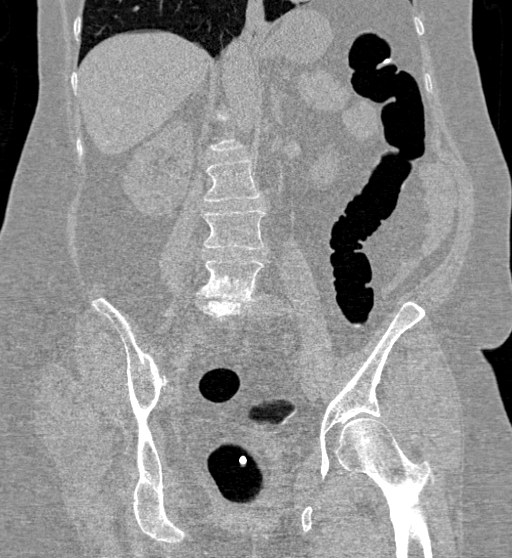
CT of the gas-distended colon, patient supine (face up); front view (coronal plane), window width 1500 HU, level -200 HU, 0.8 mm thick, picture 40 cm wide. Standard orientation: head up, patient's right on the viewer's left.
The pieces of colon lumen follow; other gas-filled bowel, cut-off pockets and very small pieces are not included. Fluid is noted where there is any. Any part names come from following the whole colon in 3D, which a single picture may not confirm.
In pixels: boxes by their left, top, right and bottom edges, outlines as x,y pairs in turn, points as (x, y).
4 separate pieces of colon lumen.
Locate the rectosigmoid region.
Near the midline, (l=199, t=369, r=238, b=401), 2.5 cm wide.
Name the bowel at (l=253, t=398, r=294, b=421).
Sigmoid colon, 1.6 cm wide, a trace of fluid.
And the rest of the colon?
Rectum, near the midline, (l=208, t=445, r=261, b=501), 3.3 cm wide, gas, with bright residue at its wall.
Descending colon near the left colic (splenic) flexure, on the patient's left, outline (366,34,375,35,389,48,389,55,377,63,376,70,394,66,395,75,405,72,416,83,424,135,422,154,407,161,410,168,399,186,394,208,364,240,356,241,361,248,352,250,364,254,370,267,370,280,363,286,372,290,372,305,363,322,351,322,336,298,332,229,341,216,347,216,348,204,362,193,382,158,400,151,387,141,381,117,384,106,395,102,396,97,376,101,358,93,351,82,355,70,349,65,349,53,356,39), 3.1 cm wide, gas-filled; some tagged residue lies along the wall.